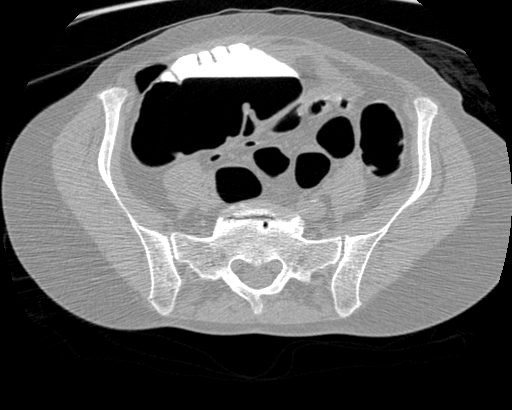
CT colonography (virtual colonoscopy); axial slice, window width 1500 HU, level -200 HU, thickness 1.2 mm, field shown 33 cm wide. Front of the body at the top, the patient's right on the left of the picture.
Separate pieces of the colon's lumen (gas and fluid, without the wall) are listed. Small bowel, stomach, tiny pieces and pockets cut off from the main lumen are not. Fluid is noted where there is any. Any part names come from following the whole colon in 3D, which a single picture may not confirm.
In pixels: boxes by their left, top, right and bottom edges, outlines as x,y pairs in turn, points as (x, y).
Patient prone (lying on the front): fluid settles along the anterior wall.
Level: about 4 cm below the iliac crests. 3 separate pieces of colon lumen.
1. Loop of colon, on the patient's right: outline (239,43,294,70,301,87,298,95,262,119,244,101,240,106,238,133,227,135,217,146,190,153,173,151,173,159,162,164,142,162,132,148,132,136,146,93,182,56); 5.6 cm wide; about 25% fluid, tagged bright, near 830 HU, up to 28 mm deep, fluid at (l=159, t=43, r=298, b=85).
2. Loop of colon, near the midline: (l=275, t=115, r=298, b=131); 0.8 cm wide.
3. Loop of colon, on the patient's left: (l=360, t=104, r=402, b=175); 2.5 cm wide.